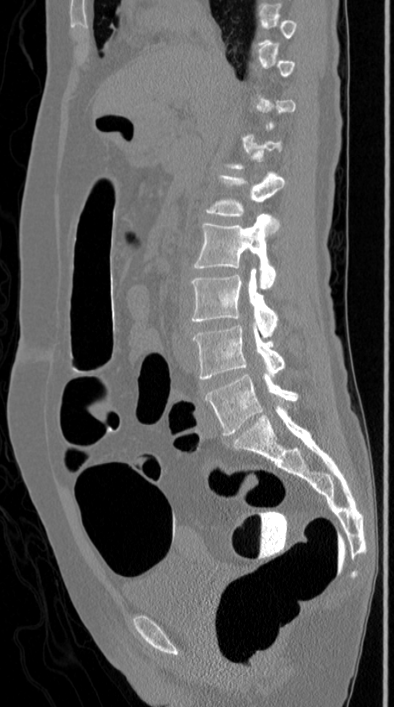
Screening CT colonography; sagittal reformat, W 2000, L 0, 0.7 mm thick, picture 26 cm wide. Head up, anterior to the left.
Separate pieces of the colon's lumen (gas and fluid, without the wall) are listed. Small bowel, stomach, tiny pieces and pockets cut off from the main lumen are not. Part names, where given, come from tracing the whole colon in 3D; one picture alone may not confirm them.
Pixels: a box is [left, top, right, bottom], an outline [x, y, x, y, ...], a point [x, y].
The fluid lies against the back wall of the bowel, so the patient is supine.
The plane lies 1 cm right of the midline. The open lumen of the colon shows in 8 places.
| Part | Place | Width | Content |
| --- | --- | --- | --- |
| transverse colon | [61, 377, 105, 444] | 2.2 cm | gas only |
| transverse colon | [71, 180, 114, 369] | 2.8 cm | gas-filled; some tagged residue lies along the wall |
| cecum | [75, 463, 175, 576] | 5.7 cm | no fluid |
| transverse colon | [107, 412, 118, 429] | 0.8 cm | gas only |
| sigmoid colon | [209, 470, 245, 495] | 1.3 cm | gas-filled, no fluid |
| rectum | outline [319, 518, 328, 520, 343, 540, 345, 555, 340, 573, 320, 593, 296, 601, 298, 613, 283, 625, 279, 622, 276, 636, 266, 648, 255, 649, 246, 661, 230, 660, 220, 649, 216, 629, 222, 594, 231, 582, 254, 573, 295, 544, 306, 544, 309, 540, 305, 530] | 4.2 cm | under 5% fluid, tagged bright, near 980 HU, up to 7 mm deep, fluid at [336, 532, 345, 574] |
| sigmoid colon | [233, 513, 286, 557] | 2.8 cm | fluid fills about 60%, contrast-tagged, about 1190 HU, up to 20 mm deep, fluid at [257, 513, 286, 557] |
| sigmoid colon | [246, 470, 284, 506] | 1.8 cm | gas-filled, no fluid |